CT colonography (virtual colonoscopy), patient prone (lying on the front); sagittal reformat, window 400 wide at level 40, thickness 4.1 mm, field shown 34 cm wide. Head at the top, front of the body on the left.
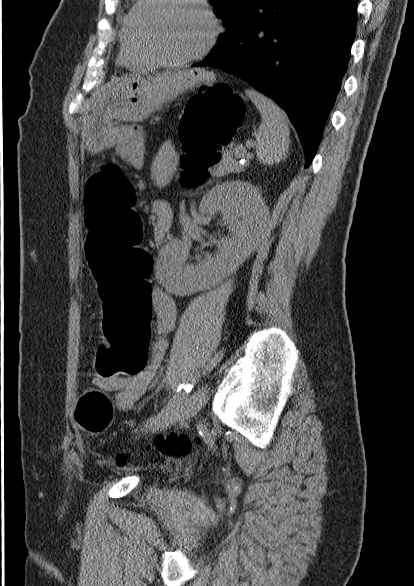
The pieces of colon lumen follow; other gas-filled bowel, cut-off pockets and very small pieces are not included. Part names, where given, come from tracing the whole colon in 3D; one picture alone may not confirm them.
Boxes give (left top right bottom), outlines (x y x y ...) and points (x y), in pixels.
The plane lies 6 cm left of the midline. Colon lumen: 4 pieces.
| Part | Place | Width | Content |
| --- | --- | --- | --- |
| transverse colon | outline (106 168 115 169 129 185 133 201 128 209 140 222 140 240 130 247 147 254 151 268 141 279 149 286 150 298 144 365 137 371 117 369 102 374 97 368 98 357 117 344 104 331 106 301 99 292 86 247 71 247 69 243 87 241 91 232 85 217 87 184 93 176 104 174) | 4.0 cm | a little fluid, untagged (30 HU), up to 15 mm deep, fluid at (69 241 86 247) |
| sigmoid colon | outline (86 395 101 397 109 403 129 403 132 407 130 409 110 409 106 425 100 429 92 430 86 427 75 416 80 400) | 2.6 cm | fluid fills about 15%, not tagged, about 30 HU, up to 19 mm deep, fluid at (110 402 132 409) |
| sigmoid colon | outline (171 435 174 435 176 437 179 445 181 444 182 437 187 439 189 447 185 449 180 449 177 452 172 450 168 443 168 439 170 439) | 0.8 cm | gas only |
| descending colon running into the left colic (splenic) flexure | outline (217 88 223 88 239 99 242 117 226 142 215 143 219 147 213 150 217 158 205 167 203 175 189 181 185 174 190 172 185 167 184 159 190 154 181 137 181 121 190 99 197 95 209 97 211 94 207 91) | 3.8 cm | gas only |